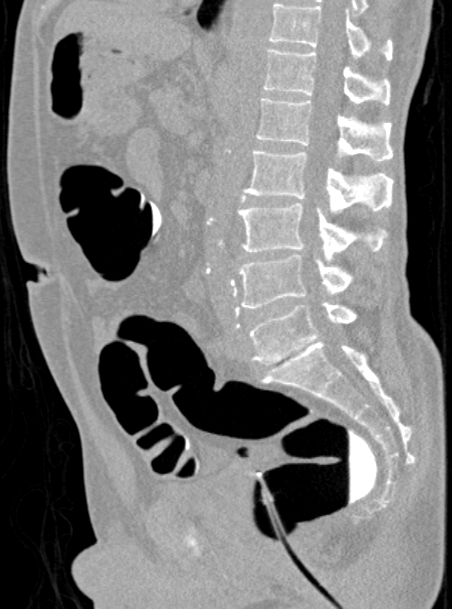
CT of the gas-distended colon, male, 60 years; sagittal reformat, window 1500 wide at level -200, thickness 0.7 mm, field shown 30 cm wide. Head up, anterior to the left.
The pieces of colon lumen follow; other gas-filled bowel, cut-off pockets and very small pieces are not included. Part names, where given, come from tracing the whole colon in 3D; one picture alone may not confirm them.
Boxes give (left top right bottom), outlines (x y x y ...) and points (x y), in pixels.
Position: supine (lying on the back), as the fluid layers on the posterior side.
The plane lies in the midline. Colon lumen: 9 pieces.
1. Transverse colon: outline (75 166 102 167 121 179 120 186 110 188 112 196 118 197 126 188 132 188 144 196 139 210 152 202 159 211 158 233 149 237 132 271 119 280 109 280 94 268 69 228 67 220 76 216 80 208 63 210 61 179 67 169); 4.5 cm wide; about 5% fluid, tagged bright, near 850 HU, up to 9 mm deep, fluid at (149 202 161 236).
2. Sigmoid colon: outline (114 342 123 343 135 352 146 381 145 388 138 389 135 394 149 396 156 405 155 420 133 433 127 432 122 426 102 391 100 355 105 346); 2.8 cm wide; filled with gas.
3. Sigmoid colon near the rectum: outline (133 316 182 328 213 372 214 392 229 381 238 381 255 389 281 393 304 407 306 414 260 438 222 435 194 426 173 398 182 384 161 389 148 367 148 346 118 335 123 320); 3.5 cm wide; filled with gas.
4. Sigmoid colon: outline (162 424 169 425 173 432 170 435 158 439 147 449 144 449 138 444 137 440); 0.8 cm wide; gas-filled, no fluid.
5. Sigmoid colon: outline (175 436 182 437 182 450 177 457 172 470 167 471 166 473 159 473 158 471 154 470 152 462 171 444); 1.2 cm wide; gas-filled, no fluid.
6. Sigmoid colon: (178 459 197 476); 0.7 cm wide; a trace of fluid.
7. Rectum: outline (257 483 259 484 260 488 258 500 264 506 275 537 270 537 269 535 264 534 258 526 255 514 255 494); 0.8 cm wide; gas-filled, no fluid.
8. Rectum: outline (320 419 354 431 365 440 376 466 374 482 368 493 350 505 295 521 287 532 265 477 267 472 284 465 325 466 342 461 335 455 308 458 286 452 285 436); 3.6 cm wide; fluid fills about 20%, contrast-tagged, about 950 HU, up to 20 mm deep, fluid at (346 431 376 505).
9. Loop of colon: (289 551 333 600); 0.3 cm wide; filled with gas.